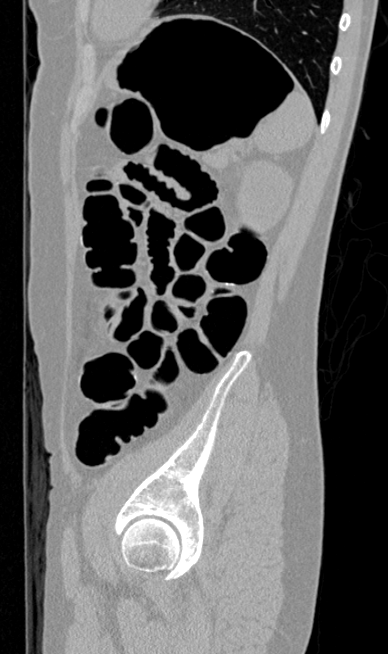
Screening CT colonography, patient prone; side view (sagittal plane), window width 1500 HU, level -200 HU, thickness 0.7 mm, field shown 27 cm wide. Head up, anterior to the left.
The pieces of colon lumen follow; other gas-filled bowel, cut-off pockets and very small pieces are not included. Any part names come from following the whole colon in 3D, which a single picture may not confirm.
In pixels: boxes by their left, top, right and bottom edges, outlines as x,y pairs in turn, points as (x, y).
The plane lies 7 cm left of the midline. 9 separate pieces of colon lumen.
1. Sigmoid colon: outline (147,391,155,392,165,403,164,410,156,413,153,426,144,424,142,432,136,436,131,433,128,441,115,435,113,439,119,446,118,451,106,454,101,463,91,465,81,461,76,452,81,422,99,409,123,411,133,395,146,399); 2.5 cm wide; no fluid.
2. Transverse colon: (l=81, t=353, r=134, b=402); 3.1 cm wide; filled with gas.
3. Transverse colon: (l=83, t=196, r=136, b=287); 2.9 cm wide; no fluid.
4. Transverse colon: (l=87, t=180, r=111, b=190); 0.8 cm wide; gas only.
5. Left colic (splenic) flexure: (l=96, t=108, r=106, b=125); 0.8 cm wide; gas-filled, no fluid.
6. Left colic (splenic) flexure: (l=111, t=99, r=152, b=154); 2.9 cm wide; filled with gas.
7. Junction of the sigmoid and descending colon: outline (188,329,195,331,198,340,215,358,217,363,213,369,201,373,196,372,191,370,184,361,177,342,179,334); 1.9 cm wide; gas only.
8. Descending colon near the sigmoid colon: (l=201, t=296, r=246, b=356); 2.6 cm wide; no fluid.
9. Descending colon: (l=206, t=230, r=266, b=283); 2.4 cm wide; no fluid.